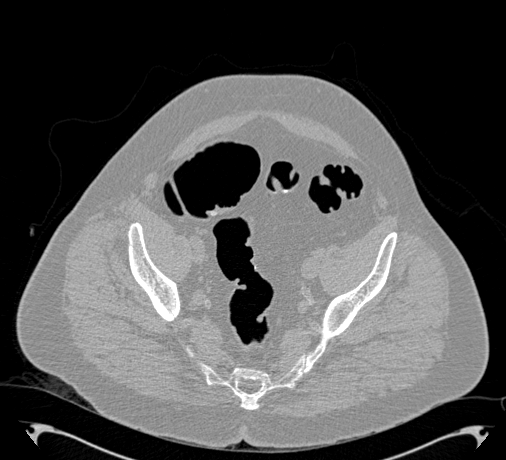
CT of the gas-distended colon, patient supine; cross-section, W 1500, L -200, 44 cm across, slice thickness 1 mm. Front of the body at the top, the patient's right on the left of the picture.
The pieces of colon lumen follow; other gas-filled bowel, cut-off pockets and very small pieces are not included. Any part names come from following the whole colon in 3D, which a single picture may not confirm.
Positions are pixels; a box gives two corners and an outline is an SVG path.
Height: about 10 cm below the iliac crests. Colon lumen: 5 pieces.
1. Cecum near the ascending colon, on the patient's right: outline M167 183L169 184L179 204L182 212L181 214L174 212L168 205L164 191L165 185Z; 0.8 cm wide; filled with gas.
2. Cecum, on the patient's right: x1=174 y1=143 x2=259 y2=217; 4.9 cm wide; filled with gas.
3. Sigmoid colon near the rectum, near the midline: outline M238 218L245 222L249 232L243 244L252 251L248 260L253 271L269 284L272 291L268 305L255 318L261 323L264 317L266 331L259 340L253 337L247 343L232 323L230 310L235 291L245 290L247 285L239 284V277L229 279L223 272L213 231L221 220Z; 2.7 cm wide; filled with gas.
4. Sigmoid colon, on the patient's left: outline M277 162H286L290 164L291 169L288 173V179L290 182L293 180L295 174H297L298 176L294 184L287 188L283 186L278 178L274 175H270L272 166Z; 1.4 cm wide; gas-filled, no fluid.
5. Sigmoid colon, on the patient's left: outline M328 165L334 168L340 166L342 174L345 172V166L348 167L360 179L361 187L357 196H355L354 191H351L349 193L350 196L347 197V192L337 186L334 190L340 199L339 205L336 209L330 205L328 207L329 211L324 212L312 199L309 191L314 177H317L318 183L321 186L332 185L331 180L324 174V168Z; 1.9 cm wide; filled with gas.
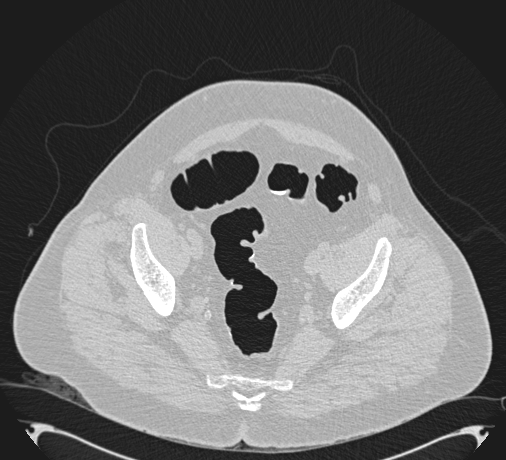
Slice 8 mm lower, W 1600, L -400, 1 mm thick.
The open lumen of the colon shows in 4 places.
1. Cecum, on the patient's right: x1=171 y1=151 x2=258 y2=209; 3.5 cm wide; gas only.
2. Sigmoid colon near the rectum, near the midline: outline M241 208H254L263 226L260 232L255 228L251 231L253 241L242 238L239 244L251 249L247 260L276 286L271 305L256 314L262 320L271 313L275 321L270 347L249 354L235 343L225 315L227 294L233 289L241 290L243 285L220 271L214 254L216 240L211 233L218 217Z; 2.9 cm wide; gas, with bright residue at its wall.
3. Sigmoid colon, on the patient's left: x1=268 y1=164 x2=307 y2=197; 2.1 cm wide; gas, with bright residue at its wall.
4. Sigmoid colon, on the patient's left: outline M328 164L335 167L339 166L348 174H351L356 180L354 188L355 197L353 198L350 191L347 192L348 200H346L343 194H339L337 199L341 204L333 211L318 199L316 191V177L318 175L321 179L325 177L322 170Z; 2.3 cm wide; no fluid.
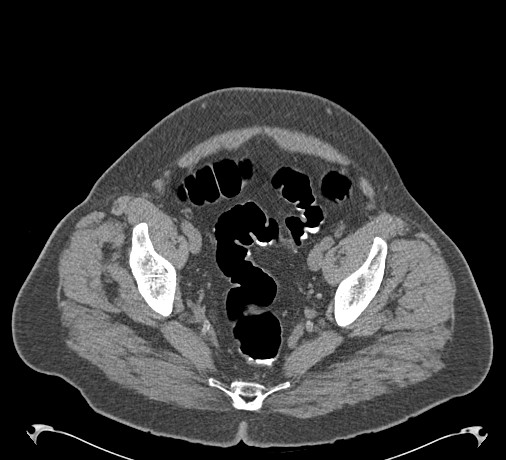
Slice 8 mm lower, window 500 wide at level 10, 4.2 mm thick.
7 separate pieces of colon lumen.
1. Cecum, on the patient's right: outline M207 168L210 170L213 177L214 184L217 190V196L210 200L206 198L202 193V200L200 203H198L191 199L189 195V190L186 186V182L188 179L192 178L198 188L199 184L197 174Z; 1.4 cm wide; gas only.
2. Cecum, near the midline: x1=215 y1=162 x2=239 y2=195; 1.8 cm wide; gas-filled, no fluid.
3. Sigmoid colon near the rectum, near the midline: outline M247 203L254 204L263 214L262 225L266 230L271 226L270 221L275 223L276 234L263 241L249 230L250 243H244L237 237L231 241L245 249L242 259L270 278L275 289L270 301L263 303L246 299L237 312L231 313L227 302L229 294L242 285L232 281V276L226 274L219 264L216 231L223 214Z; 2.5 cm wide; gas-filled; some tagged residue lies along the wall.
4. Rectum near the sigmoid colon, near the midline: x1=235 y1=315 x2=279 y2=364; 3.2 cm wide; 10% of it is fluid, contrast-tagged, about 400 HU, up to 9 mm deep, fluid at x1=248 y1=355 x2=274 y2=364.
5. Sigmoid colon, on the patient's left: outline M285 169L307 179L310 195L313 199L308 206L310 208H318L321 215V219L314 226L307 225L309 221L305 214L307 209L298 206L301 203V200L299 198L293 201L290 200L283 194L285 184L283 182L279 185L274 183V179L278 173Z; 2.0 cm wide; gas-filled; some tagged residue lies along the wall.
6. Sigmoid colon, on the patient's left: x1=287 y1=218 x2=302 y2=237; 1.1 cm wide; gas, with bright residue at its wall.
7. Sigmoid colon, on the patient's left: x1=324 y1=173 x2=348 y2=198; 1.8 cm wide; gas only.